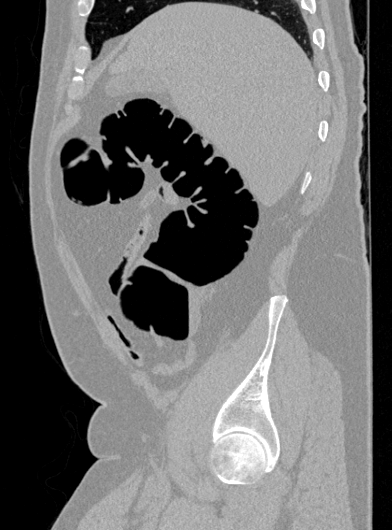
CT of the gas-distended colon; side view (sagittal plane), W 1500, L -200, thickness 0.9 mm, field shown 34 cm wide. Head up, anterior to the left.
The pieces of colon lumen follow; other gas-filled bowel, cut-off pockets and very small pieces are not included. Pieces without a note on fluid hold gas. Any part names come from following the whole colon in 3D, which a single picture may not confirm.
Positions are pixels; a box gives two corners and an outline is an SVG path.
Position: supine (lying on the back), as the fluid layers on the posterior side.
The plane lies 9 cm right of the midline. The open lumen of the colon shows in 2 places.
Stretch from the transverse colon to the ascending colon at outline M137 99L154 101L159 115L168 110L169 129L176 118L186 122L191 131L182 143L194 134L201 137V146L212 149L203 164L222 158L224 173L234 169L241 179L234 192L245 189L256 204L255 225H242L251 232L242 259L205 284L144 256L172 212L182 210L189 228L195 223L188 207L208 213L198 205L205 197L191 199L201 185L188 196L174 190L185 170L169 181L161 174L168 160L155 166L149 153L141 161L126 145L136 163L126 165L143 173L137 192L111 203L108 189L104 200L90 205L66 192L65 144L79 139L86 145L68 169L95 150L108 170L113 161L103 149L102 122L112 114L119 119L118 111L126 117L125 105Z: 4.8 cm wide. Cecum at outline M139 266L159 271L187 290L211 294L203 301L194 324L197 329L192 335L175 339L156 333L150 323L146 330L126 317L121 293L127 285L133 284L129 278Z: 4.3 cm wide, about 15% fluid, untagged (30 HU), up to 21 mm deep, fluid at x1=187 y1=290 x2=211 y2=335.